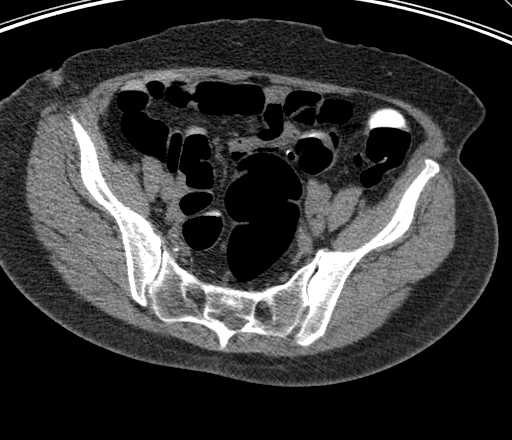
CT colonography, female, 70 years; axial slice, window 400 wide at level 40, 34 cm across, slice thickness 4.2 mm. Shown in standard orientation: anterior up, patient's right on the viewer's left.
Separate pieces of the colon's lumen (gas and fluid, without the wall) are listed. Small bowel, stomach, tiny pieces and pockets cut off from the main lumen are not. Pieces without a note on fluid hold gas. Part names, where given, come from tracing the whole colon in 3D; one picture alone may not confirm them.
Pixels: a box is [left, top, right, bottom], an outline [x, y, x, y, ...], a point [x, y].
The fluid lies against the anterior wall of the bowel, so the patient is prone (lying on the front).
Level: about 7 cm below the top of the iliac crests. 3 separate pieces of colon lumen.
1. Sigmoid colon near the rectum, near the midline: [227, 156, 300, 276]; 3.3 cm wide.
2. Sigmoid colon, on the patient's left: outline [311, 134, 314, 135, 311, 137, 311, 139, 315, 140, 319, 147, 324, 152, 328, 153, 330, 157, 327, 163, 322, 168, 314, 172, 310, 172, 302, 166, 302, 162, 307, 154, 307, 135]; 1.5 cm wide.
3. Sigmoid colon near the descending colon, on the patient's left: outline [386, 109, 395, 110, 402, 116, 407, 129, 407, 142, 397, 162, 383, 169, 379, 174, 379, 179, 368, 185, 363, 182, 364, 173, 383, 167, 392, 158, 388, 154, 383, 154, 373, 159, 368, 154, 368, 144, 372, 137, 372, 115, 374, 112]; 2.4 cm wide; about 35% fluid, tagged bright, near 310 HU, up to 17 mm deep, fluid at [371, 109, 407, 133].